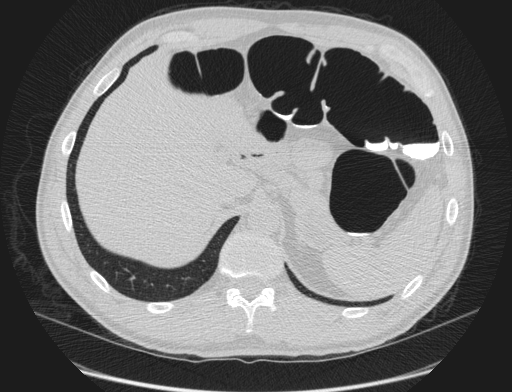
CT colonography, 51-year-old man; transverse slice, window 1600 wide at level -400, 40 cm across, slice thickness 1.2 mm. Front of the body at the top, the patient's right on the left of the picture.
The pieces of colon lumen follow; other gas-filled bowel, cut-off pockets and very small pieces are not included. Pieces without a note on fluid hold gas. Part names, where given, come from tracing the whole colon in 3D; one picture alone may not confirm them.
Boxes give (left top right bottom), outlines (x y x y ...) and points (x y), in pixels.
The fluid lies against the back wall of the bowel, so the patient is supine (lying on the back).
The slice lies about 16 cm above the top of the iliac crests. The open lumen of the colon shows in 4 places.
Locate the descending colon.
On the patient's left, (330 150 406 236), 5.4 cm wide, under 5% fluid, tagged bright, near 360 HU, up to 5 mm deep, fluid at (347 231 371 236); on the patient's left, outline (396 160 400 160 407 163 411 167 414 177 413 182 410 186 408 186 406 183), 0.9 cm wide.
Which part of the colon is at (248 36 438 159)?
Transverse colon near the left colic (splenic) flexure, 4.9 cm wide, 5% of it is fluid, contrast-tagged, about 1110 HU, fluid at (366 136 438 159).
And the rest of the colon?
Hepatic flexure, on the patient's right, (169 48 243 94), 3.3 cm wide.
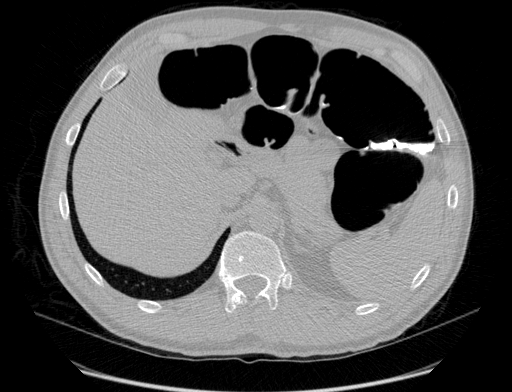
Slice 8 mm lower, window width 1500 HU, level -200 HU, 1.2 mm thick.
Colon lumen: 4 pieces.
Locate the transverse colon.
Near the midline, (251 35 317 111), 4.2 cm wide; on the patient's left, outline (338 49 355 52 357 59 365 56 378 62 419 97 431 125 427 134 433 134 430 150 419 153 407 147 374 148 370 138 365 146 350 145 324 122 322 110 330 103 324 102 323 92 315 112 304 113 321 76 323 57), 5.8 cm wide, 5% of it is fluid, contrast-tagged, about 1350 HU, up to 13 mm deep, fluid at (371 137 432 153).
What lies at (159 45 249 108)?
Hepatic flexure, 4.2 cm wide.
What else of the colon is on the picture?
Descending colon near the left colic (splenic) flexure, on the patient's left, (331 151 422 230), 4.5 cm wide, gas, with bright residue at its wall.
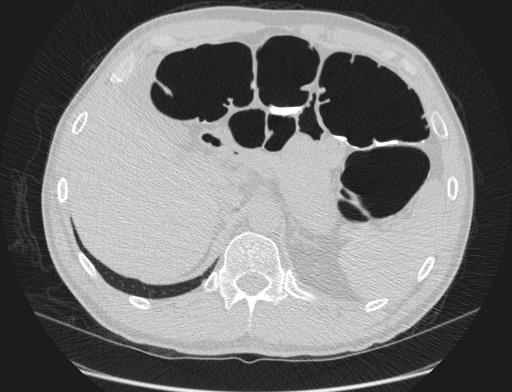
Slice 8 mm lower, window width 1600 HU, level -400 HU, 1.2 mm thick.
5 separate pieces of colon lumen.
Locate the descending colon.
On the patient's left, outline (339 202 345 202 352 205 360 212 361 215 366 218 366 220 351 219 345 216 341 212 342 211 338 204), 1.0 cm wide; on the patient's left, (341 147 428 217), 4.8 cm wide.
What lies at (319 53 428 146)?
Transverse colon near the left colic (splenic) flexure, 5.7 cm wide, a little fluid, tagged bright, near 750 HU, up to 5 mm deep, fluid at (376 139 396 145).
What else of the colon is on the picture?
Hepatic flexure, on the patient's right, (151 42 252 121), 4.9 cm wide.
Transverse colon, near the midline, (257 36 318 113), 4.3 cm wide, about 5% fluid, tagged (1450 HU), up to 7 mm deep, fluid at (271 105 300 113).